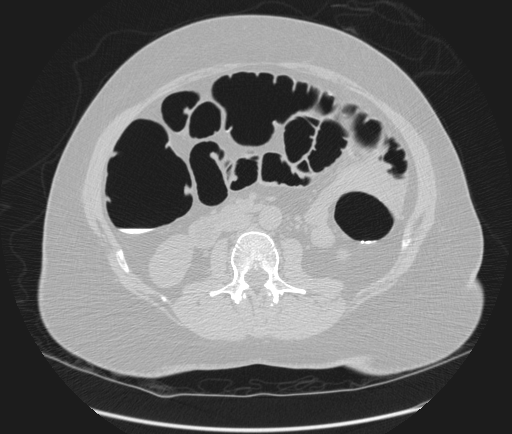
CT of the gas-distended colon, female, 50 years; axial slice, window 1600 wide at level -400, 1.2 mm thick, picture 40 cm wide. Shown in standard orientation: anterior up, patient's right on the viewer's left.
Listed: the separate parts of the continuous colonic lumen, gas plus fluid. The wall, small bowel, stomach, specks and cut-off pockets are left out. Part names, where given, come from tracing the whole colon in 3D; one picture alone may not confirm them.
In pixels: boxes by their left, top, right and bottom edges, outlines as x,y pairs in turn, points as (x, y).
Patient supine (lying on the back): fluid settles along the posterior wall.
Level: about 8 cm above the iliac crests. The open lumen of the colon shows in 5 places.
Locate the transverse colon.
Across the midline, outline (241,72,253,73,256,77,261,73,269,74,274,85,279,76,286,76,292,82,292,92,301,83,306,85,307,93,312,89,316,98,311,106,296,110,282,122,273,119,272,132,263,143,242,144,231,134,233,126,226,128,226,108,213,95,216,81,224,76,230,79), 4.2 cm wide, gas-filled, no fluid; on the patient's left, (l=319, t=95, r=332, b=113), 0.9 cm wide, filled with gas; on the patient's left, outline (359,115,364,117,362,120,363,124,370,120,378,123,380,129,374,142,365,144,357,136,357,131,355,127), 1.5 cm wide, gas-filled, no fluid.
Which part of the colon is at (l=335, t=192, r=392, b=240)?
Descending colon, 3.5 cm wide, gas, with bright residue at its wall.
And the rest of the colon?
Ascending colon near the cecum, on the patient's right, (l=106, t=120, r=191, b=233), 6.0 cm wide, a little fluid, tagged bright, near 700 HU, up to 5 mm deep, fluid at (l=120, t=227, r=149, b=233).